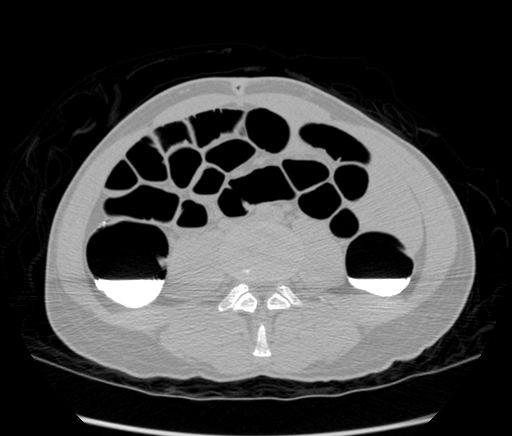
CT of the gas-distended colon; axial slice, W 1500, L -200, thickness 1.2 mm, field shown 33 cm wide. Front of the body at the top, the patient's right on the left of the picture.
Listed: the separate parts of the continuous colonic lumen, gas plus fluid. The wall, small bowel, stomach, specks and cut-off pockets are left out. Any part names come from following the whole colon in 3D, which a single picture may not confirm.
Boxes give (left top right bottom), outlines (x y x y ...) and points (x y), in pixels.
Position: supine (lying on the back), as the fluid layers on the back side.
Height: about 2 cm above the top of the iliac crests. The open lumen of the colon shows in 2 places.
Ascending colon, on the patient's right, at (87 222 167 307): 4.3 cm wide, fluid fills about 30%, tagged (1360 HU), up to 21 mm deep, fluid at (96 275 163 307). Descending colon, on the patient's left, at (346 232 412 295): 3.6 cm wide, fluid fills about 25%, tagged (1250 HU), up to 13 mm deep, fluid at (349 276 409 295).
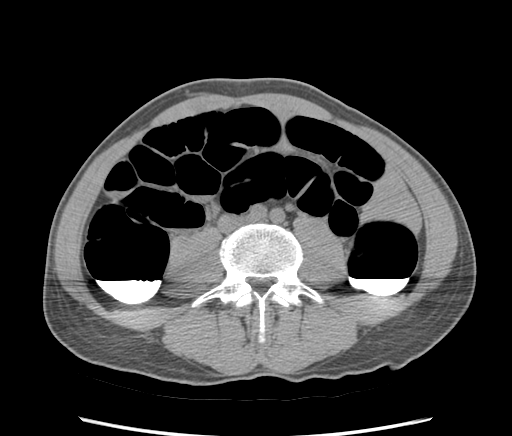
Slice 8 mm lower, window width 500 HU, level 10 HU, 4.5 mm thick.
Colon lumen: 3 pieces.
Ascending colon, on the patient's right, at (85 206 168 302): 4.5 cm wide, 20% of it is fluid, contrast-tagged, about 1310 HU, up to 18 mm deep, fluid at (97 275 161 302). Sigmoid colon, near the midline, at outline (266 154 276 155 281 160 280 168 284 184 284 192 282 194 278 195 274 184 266 177 260 175 247 174 241 178 226 182 226 178 230 174 239 170 254 158): 1.5 cm wide, gas only. Descending colon near the sigmoid colon, on the patient's left, at (350 225 416 294): 3.2 cm wide, about 25% fluid, contrast-tagged, about 1220 HU, up to 12 mm deep, fluid at (350 276 407 294).
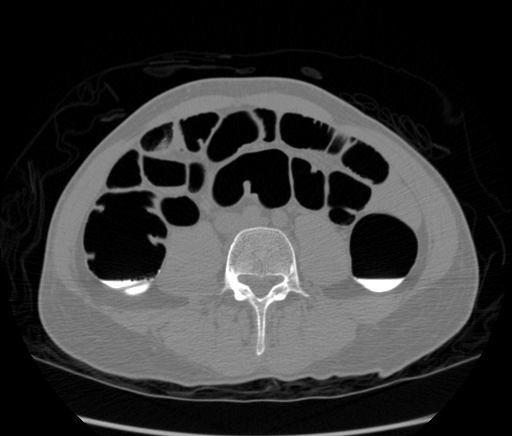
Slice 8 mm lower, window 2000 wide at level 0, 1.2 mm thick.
The open lumen of the colon shows in 3 places.
Ascending colon, on the patient's right, at (84 192 166 295): 3.9 cm wide, about 10% fluid, tagged (1030 HU), up to 15 mm deep, fluid at (100 273 155 295). Sigmoid colon, near the midline, at (213 149 290 207): 2.6 cm wide, gas-filled, no fluid. Descending colon near the sigmoid colon, on the patient's left, at (350 214 416 292): 4.2 cm wide, fluid fills about 15%, tagged (1220 HU), up to 11 mm deep, fluid at (355 276 403 292).